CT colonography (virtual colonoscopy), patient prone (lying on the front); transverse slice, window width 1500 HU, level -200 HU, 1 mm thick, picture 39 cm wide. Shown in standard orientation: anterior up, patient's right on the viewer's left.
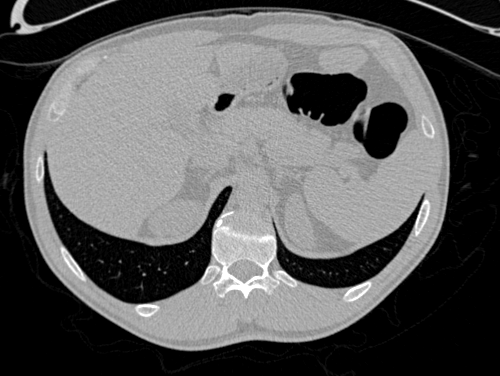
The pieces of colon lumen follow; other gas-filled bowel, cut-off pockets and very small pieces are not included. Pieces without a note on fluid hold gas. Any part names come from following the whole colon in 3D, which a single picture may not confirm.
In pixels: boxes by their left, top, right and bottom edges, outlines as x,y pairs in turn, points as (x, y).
Height: about 14 cm above the top of the iliac crests. 2 separate pieces of colon lumen.
| Part | Side | Place | Width |
| --- | --- | --- | --- |
| transverse colon near the splenic flexure | on the patient's left | (l=287, t=73, r=366, b=125) | 3.3 cm |
| descending colon near the splenic flexure | on the patient's left | outline (384,103,394,103,400,106,407,119,393,150,386,156,379,158,372,156,363,143,355,137,354,125,357,122,361,124,364,138,372,109) | 2.7 cm |